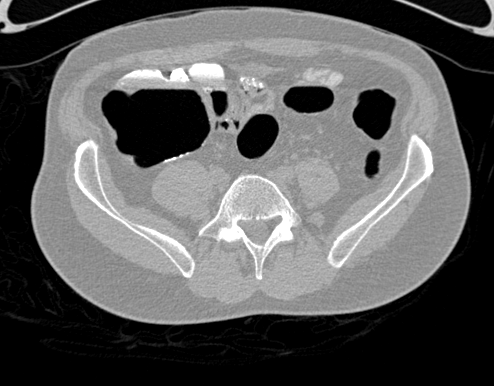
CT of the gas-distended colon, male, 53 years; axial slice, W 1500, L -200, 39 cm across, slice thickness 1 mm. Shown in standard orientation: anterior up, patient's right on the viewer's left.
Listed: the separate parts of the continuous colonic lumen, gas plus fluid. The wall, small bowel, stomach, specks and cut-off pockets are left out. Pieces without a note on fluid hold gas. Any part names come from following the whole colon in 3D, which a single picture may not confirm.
Positions are pixels; a box gives two corners and an outline is an SVG path.
Position: prone (face down), as the fluid layers on the front side.
The slice lies about 3 cm below the iliac crests. The open lumen of the colon shows in 5 places.
1. Cecum near the ascending colon, on the patient's right: x1=102 y1=63 x2=226 y2=166; 6.7 cm wide; fluid fills about 25%, tagged (480 HU), up to 26 mm deep, fluid at x1=114 y1=63 x2=226 y2=95.
2. Sigmoid colon, near the midline: x1=237 y1=115 x2=277 y2=157; 2.5 cm wide.
3. Sigmoid colon, on the patient's left: x1=284 y1=82 x2=332 y2=112; 2.3 cm wide; fluid fills about 5%, up to 4 mm deep, fluid at x1=298 y1=82 x2=316 y2=86.
4. Sigmoid-descending junction, on the patient's left: x1=353 y1=90 x2=394 y2=138; 2.7 cm wide.
5. Sigmoid-descending junction, on the patient's left: x1=366 y1=151 x2=378 y2=174; 0.9 cm wide.